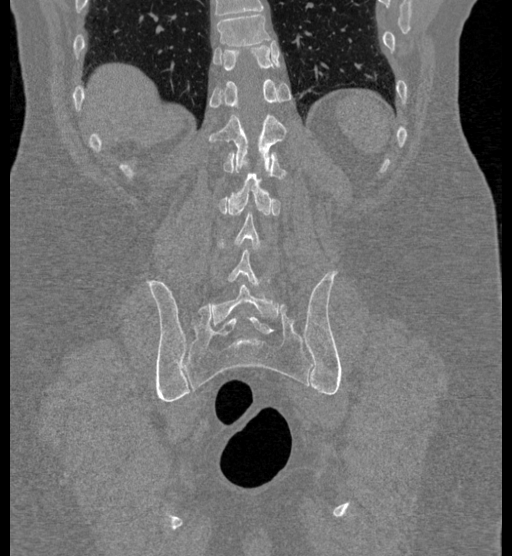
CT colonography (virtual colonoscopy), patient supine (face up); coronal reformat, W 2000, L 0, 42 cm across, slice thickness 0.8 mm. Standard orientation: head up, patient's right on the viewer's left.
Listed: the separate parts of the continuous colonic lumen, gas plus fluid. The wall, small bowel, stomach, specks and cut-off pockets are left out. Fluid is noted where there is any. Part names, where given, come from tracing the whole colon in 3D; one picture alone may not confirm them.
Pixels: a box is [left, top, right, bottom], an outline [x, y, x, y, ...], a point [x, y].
2 separate pieces of colon lumen.
1. Upper rectum or lowest sigmoid colon, near the midline: [216, 380, 251, 423]; 2.7 cm wide.
2. Rectum, near the midline: [221, 408, 290, 487]; 4.6 cm wide.